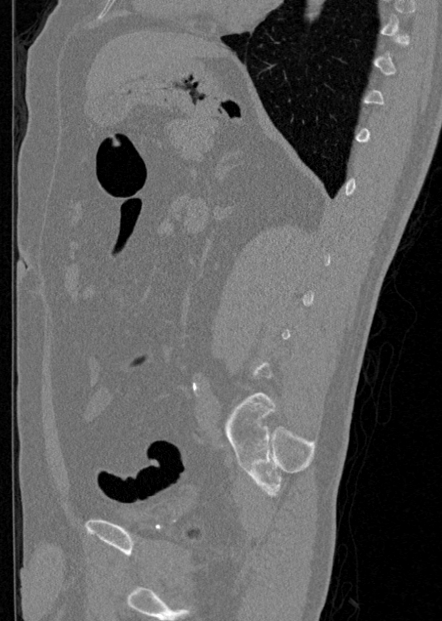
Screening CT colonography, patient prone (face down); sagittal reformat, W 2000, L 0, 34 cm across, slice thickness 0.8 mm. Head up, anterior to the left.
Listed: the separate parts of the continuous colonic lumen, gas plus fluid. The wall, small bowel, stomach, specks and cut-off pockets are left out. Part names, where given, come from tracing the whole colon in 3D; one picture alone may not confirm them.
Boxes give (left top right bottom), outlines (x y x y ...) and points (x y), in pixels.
The plane lies 3 cm left of the midline. 2 separate pieces of colon lumen.
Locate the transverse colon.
(97 134 145 196), 3.6 cm wide, filled with gas.
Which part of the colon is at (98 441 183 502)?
Sigmoid colon, 2.0 cm wide, no fluid.